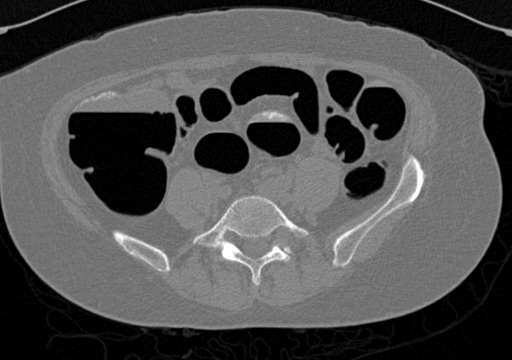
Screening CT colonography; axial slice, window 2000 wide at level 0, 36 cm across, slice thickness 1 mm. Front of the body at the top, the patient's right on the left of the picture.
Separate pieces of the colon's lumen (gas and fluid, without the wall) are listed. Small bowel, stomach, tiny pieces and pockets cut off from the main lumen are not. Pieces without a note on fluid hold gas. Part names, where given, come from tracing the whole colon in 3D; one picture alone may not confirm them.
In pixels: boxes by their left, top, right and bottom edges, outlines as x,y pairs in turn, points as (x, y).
The fluid lies against the anterior wall of the bowel, so the patient is prone (face down).
The slice lies about 1 cm below the top of the iliac crests. 5 separate pieces of colon lumen.
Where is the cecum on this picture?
On the patient's right, (l=69, t=82, r=175, b=214), 5.2 cm wide, fluid fills about 20%, not tagged, about 40 HU, up to 23 mm deep, fluid at (l=69, t=82, r=173, b=114).
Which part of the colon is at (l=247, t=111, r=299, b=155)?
Sigmoid colon, 2.8 cm wide, 25% of it is fluid, contrast-tagged, about 290 HU, up to 10 mm deep, fluid at (l=248, t=111, r=291, b=124).
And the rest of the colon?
Sigmoid colon near the rectum, near the midline, (l=195, t=133, r=248, b=172), 2.7 cm wide.
Descending colon, on the patient's left, (l=345, t=163, r=384, b=196), 1.9 cm wide.
Junction of the sigmoid and descending colon, on the patient's left, (l=357, t=82, r=404, b=139), 2.7 cm wide, fluid fills about 5%, up to 4 mm deep, fluid at (l=369, t=82, r=390, b=87).